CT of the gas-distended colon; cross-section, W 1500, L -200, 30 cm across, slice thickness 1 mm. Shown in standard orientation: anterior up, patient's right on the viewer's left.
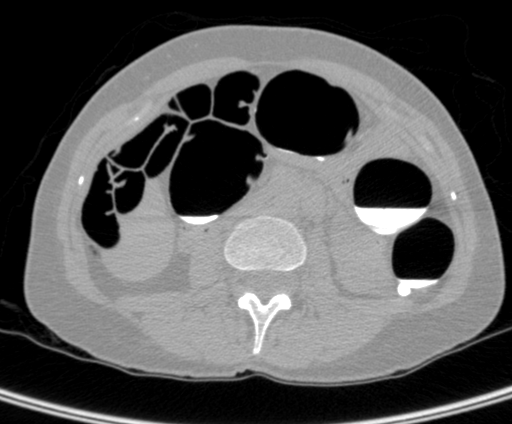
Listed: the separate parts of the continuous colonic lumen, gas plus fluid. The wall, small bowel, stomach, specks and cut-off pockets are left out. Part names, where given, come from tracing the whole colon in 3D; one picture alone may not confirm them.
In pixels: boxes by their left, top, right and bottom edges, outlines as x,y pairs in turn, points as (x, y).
Position: supine (lying on the back), as the fluid layers on the posterior side.
Height: about 6 cm above the top of the iliac crests. Colon lumen: 4 pieces.
Ascending colon near the hepatic flexure, on the patient's right, at (l=170, t=120, r=263, b=223): 4.2 cm wide, about 5% fluid, tagged (880 HU), up to 7 mm deep, fluid at (l=179, t=212, r=220, b=223). Transverse colon, near the midline, at (l=256, t=71, r=357, b=154): 4.5 cm wide, filled with gas. Transverse colon, on the patient's left, at (l=354, t=159, r=430, b=234): 4.1 cm wide, about 30% fluid, tagged bright, near 910 HU, up to 18 mm deep, fluid at (l=355, t=204, r=426, b=234). Descending colon, on the patient's left, at (l=393, t=219, r=453, b=295): 3.3 cm wide, fluid fills about 15%, tagged bright, near 1050 HU, up to 11 mm deep, fluid at (l=398, t=277, r=437, b=295).